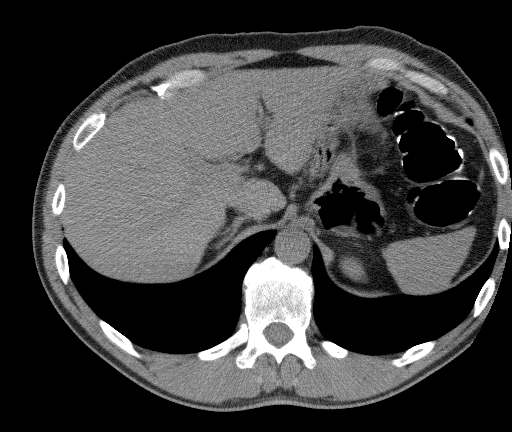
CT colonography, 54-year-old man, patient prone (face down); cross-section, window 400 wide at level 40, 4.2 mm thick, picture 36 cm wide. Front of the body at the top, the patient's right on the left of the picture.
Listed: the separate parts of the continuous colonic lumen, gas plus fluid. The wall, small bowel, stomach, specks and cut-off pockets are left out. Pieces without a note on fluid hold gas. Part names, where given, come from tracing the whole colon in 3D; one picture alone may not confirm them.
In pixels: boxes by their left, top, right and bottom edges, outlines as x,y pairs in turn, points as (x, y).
Height: about 18 cm above the iliac crests. The open lumen of the colon shows in 4 places.
1. Transverse colon, on the patient's left: (l=379, t=90, r=400, b=112); 1.2 cm wide.
2. Transverse colon near the left colic (splenic) flexure, on the patient's left: outline (414,111,418,112,421,117,399,132,395,131,394,124,396,119,409,112); 0.9 cm wide.
3. Left colic (splenic) flexure, on the patient's left: (l=400, t=124, r=459, b=180); 2.9 cm wide; gas, with bright residue at its wall.
4. Descending colon near the left colic (splenic) flexure, on the patient's left: (l=415, t=181, r=474, b=224); 2.7 cm wide.